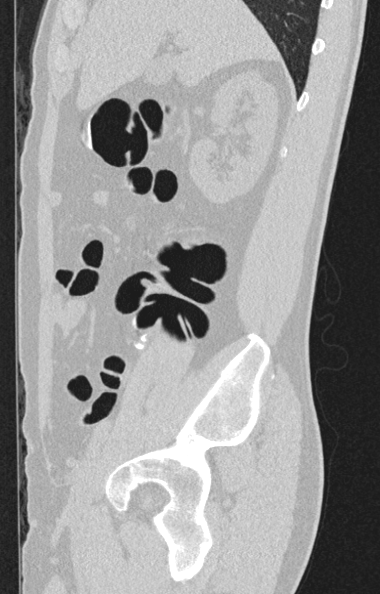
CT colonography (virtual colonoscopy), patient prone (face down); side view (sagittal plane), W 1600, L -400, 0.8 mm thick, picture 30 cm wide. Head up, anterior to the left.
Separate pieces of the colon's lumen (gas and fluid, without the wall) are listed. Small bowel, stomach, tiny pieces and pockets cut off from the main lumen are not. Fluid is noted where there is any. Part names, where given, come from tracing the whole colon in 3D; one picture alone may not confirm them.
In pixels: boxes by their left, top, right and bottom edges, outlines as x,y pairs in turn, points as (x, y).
The plane lies 6 cm right of the midline. The open lumen of the colon shows in 4 places.
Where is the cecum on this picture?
Outline (153,294,170,295,199,308,207,320,207,329,204,334,196,336,187,317,185,315,183,319,179,312,176,314,176,319,184,338,179,338,176,334,168,331,163,325,161,316,158,316,152,325,139,327,138,313,145,306,156,301,154,299,146,300,148,296), 1.8 cm wide; (l=159, t=243, r=225, b=302), 2.8 cm wide.
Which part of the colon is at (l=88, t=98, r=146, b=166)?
Transverse colon, 3.0 cm wide, under 5% fluid, tagged bright, near 460 HU, up to 5 mm deep, fluid at (l=88, t=127, r=93, b=150).
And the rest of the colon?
Transverse colon near the hepatic flexure, outline (149,99,155,101,158,104,162,114,161,123,157,134,147,124,139,109,140,104,143,101), 1.5 cm wide.